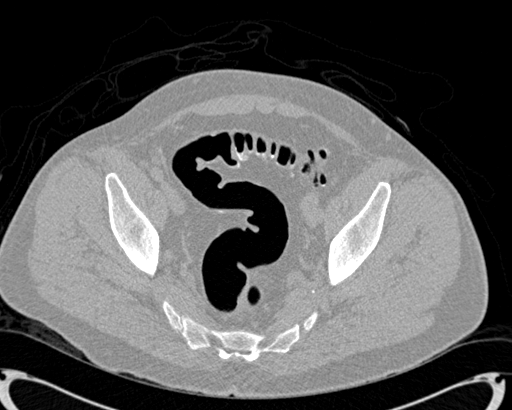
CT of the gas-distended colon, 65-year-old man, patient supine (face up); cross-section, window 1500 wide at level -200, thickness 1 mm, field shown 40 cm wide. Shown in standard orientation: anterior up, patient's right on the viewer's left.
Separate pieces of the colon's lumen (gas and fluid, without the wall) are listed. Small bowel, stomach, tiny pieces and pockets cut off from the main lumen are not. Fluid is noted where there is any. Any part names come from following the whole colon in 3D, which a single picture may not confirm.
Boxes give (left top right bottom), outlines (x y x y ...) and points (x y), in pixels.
Level: about 10 cm below the top of the iliac crests. 5 separate pieces of colon lumen.
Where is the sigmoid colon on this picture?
Sigmoid colon near the rectum, across the midline, outline (222 133 229 137 230 159 235 163 229 164 220 154 207 160 196 156 195 170 206 168 216 173 220 177 218 189 237 182 265 188 282 205 287 224 286 241 275 260 251 267 236 262 245 281 229 310 220 309 209 300 202 270 204 257 212 242 226 231 244 232 247 228 257 233 260 228 248 221 254 211 207 205 193 195 173 169 173 159 180 149 203 137), 3.0 cm wide; near the midline, (234 133 251 151), 0.7 cm wide, gas-filled; some tagged residue lies along the wall; near the midline, (257 138 265 151), 0.6 cm wide; on the patient's left, (278 147 289 164), 0.8 cm wide.
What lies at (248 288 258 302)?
Upper rectum or lowest sigmoid colon, 0.8 cm wide.